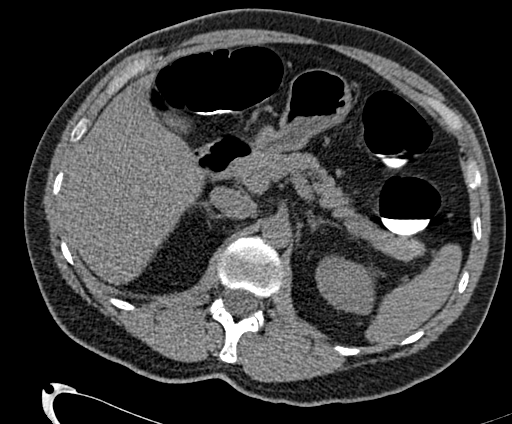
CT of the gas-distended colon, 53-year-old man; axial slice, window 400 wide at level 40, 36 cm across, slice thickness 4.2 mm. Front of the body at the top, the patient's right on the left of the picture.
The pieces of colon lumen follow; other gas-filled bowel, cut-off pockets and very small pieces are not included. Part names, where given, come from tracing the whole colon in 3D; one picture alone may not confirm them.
Positions are pixels; a box gives two corners and an outline is an SVG path.
The fluid lies against the posterior wall of the bowel, so the patient is supine (face up).
Level: about 12 cm above the top of the iliac crests. 5 separate pieces of colon lumen.
1. Hepatic flexure, on the patient's right: outline M167 68L171 75L179 97V104L172 102L165 95L159 85V76L161 72Z; 1.0 cm wide; filled with gas.
2. Transverse colon running into the hepatic flexure, near the midline: x1=173 y1=48 x2=281 y2=114; 4.0 cm wide; a little fluid, tagged bright, near 520 HU, up to 4 mm deep, fluid at x1=208 y1=109 x2=229 y2=114.
3. Transverse colon near the splenic flexure, on the patient's left: x1=365 y1=93 x2=385 y2=113; 0.6 cm wide; filled with gas.
4. Transverse colon near the splenic flexure, on the patient's left: outline M393 96L400 98L423 120L419 127L422 133L427 129L430 132L427 145L418 152L403 145L397 146L396 152L402 149L406 151L403 162L396 166L376 155L365 137L367 120Z; 3.0 cm wide; fluid fills about 10%, tagged (390 HU), up to 13 mm deep, fluid at x1=376 y1=149 x2=406 y2=166.
5. Descending colon near the splenic flexure, on the patient's left: x1=382 y1=179 x2=439 y2=234; 2.9 cm wide; fluid fills about 25%, tagged (1210 HU), up to 13 mm deep, fluid at x1=382 y1=216 x2=428 y2=234.
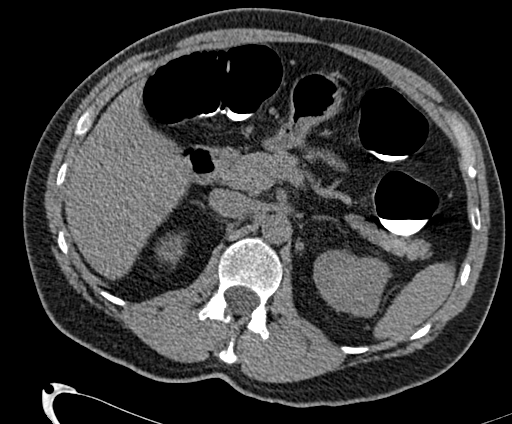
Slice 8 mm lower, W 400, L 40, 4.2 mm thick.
The open lumen of the colon shows in 3 places.
1. Transverse colon running into the hepatic flexure, near the midline: x1=145 y1=46 x2=280 y2=120; 3.7 cm wide; a little fluid, contrast-tagged, about 1010 HU, up to 9 mm deep, fluid at x1=226 y1=107 x2=250 y2=119 and x1=200 y1=111 x2=215 y2=116.
2. Transverse colon near the splenic flexure, on the patient's left: x1=360 y1=89 x2=426 y2=160; 3.4 cm wide; fluid fills about 5%, contrast-tagged, about 980 HU, up to 7 mm deep, fluid at x1=375 y1=151 x2=407 y2=160.
3. Descending colon near the splenic flexure, on the patient's left: x1=376 y1=172 x2=435 y2=234; 3.7 cm wide; about 20% fluid, contrast-tagged, about 1210 HU, up to 13 mm deep, fluid at x1=380 y1=217 x2=426 y2=234.
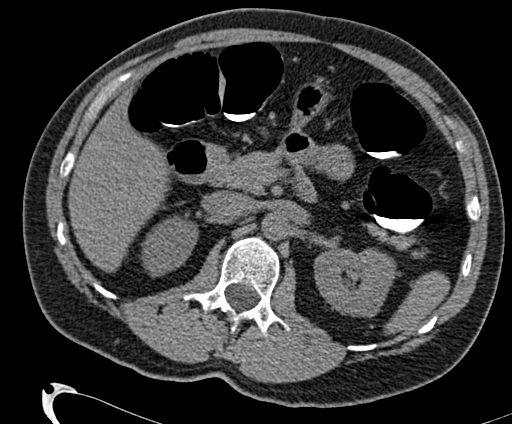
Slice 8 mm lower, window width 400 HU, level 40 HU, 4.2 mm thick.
Colon lumen: 5 pieces.
1. Ascending colon near the hepatic flexure, on the patient's right: x1=132 y1=99 x2=157 y2=129; 1.3 cm wide; no fluid.
2. Hepatic flexure running into the ascending colon, on the patient's right: x1=143 y1=53 x2=218 y2=123; 4.0 cm wide; gas-filled; some tagged residue lies along the wall.
3. Transverse colon running into the hepatic flexure, near the midline: x1=220 y1=43 x2=281 y2=120; 3.7 cm wide; about 5% fluid, contrast-tagged, about 1340 HU, up to 7 mm deep, fluid at x1=225 y1=111 x2=254 y2=120.
4. Transverse colon near the splenic flexure, on the patient's left: outline M379 84L391 90L385 102L402 98L416 111L419 118L413 123V135L423 127L418 141L387 157L368 153L361 138L370 130L367 126L357 128L353 110V102L360 90L368 87L360 97L359 104Z; 3.0 cm wide; 5% of it is fluid, tagged bright, near 940 HU, up to 7 mm deep, fluid at x1=368 y1=148 x2=401 y2=157.
5. Descending colon near the splenic flexure, on the patient's left: x1=371 y1=176 x2=430 y2=231; 3.2 cm wide; 20% of it is fluid, tagged (1120 HU), up to 13 mm deep, fluid at x1=376 y1=214 x2=422 y2=231.